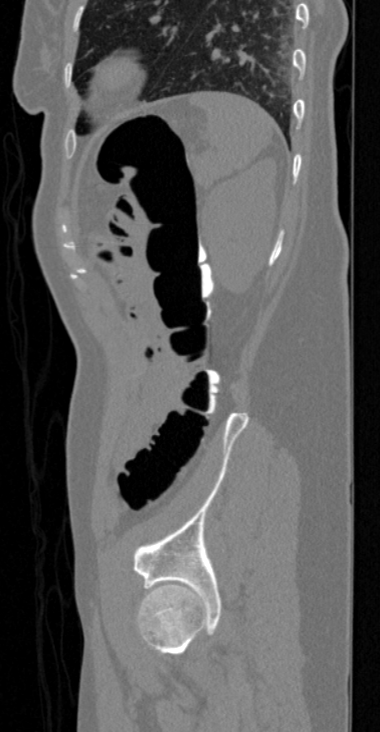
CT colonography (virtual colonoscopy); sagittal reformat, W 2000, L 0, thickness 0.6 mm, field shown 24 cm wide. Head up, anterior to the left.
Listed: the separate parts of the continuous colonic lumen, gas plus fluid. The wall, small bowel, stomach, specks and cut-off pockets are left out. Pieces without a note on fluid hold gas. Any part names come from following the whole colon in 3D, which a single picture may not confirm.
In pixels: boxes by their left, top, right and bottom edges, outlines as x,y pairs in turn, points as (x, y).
The fluid lies against the back wall of the bowel, so the patient is supine (lying on the back).
The plane lies 8 cm left of the midline. The open lumen of the colon shows in 3 places.
1. Descending colon running into the left colic (splenic) flexure: outline (148,115,163,120,183,147,194,193,195,226,199,229,196,236,200,237,206,253,204,263,210,266,213,280,213,289,206,298,210,316,201,322,204,346,192,360,190,353,178,353,171,343,171,335,188,326,168,327,155,295,154,282,161,273,149,264,147,246,152,230,163,224,152,222,131,186,138,169,124,164,119,168,122,176,117,182,110,182,101,176,97,164,101,147,115,129); 3.6 cm wide; 5% of it is fluid, tagged (1000 HU), up to 11 mm deep, fluid at (l=197, t=237, r=213, b=319).
2. Junction of the sigmoid and descending colon: outline (187,411,203,416,207,422,201,426,202,434,192,455,158,496,147,498,138,508,131,507,121,494,120,473,129,476,126,463,141,450,149,452,152,449,150,444,156,443,153,436,160,435,159,429,169,413,184,416); 2.6 cm wide.
3. Descending colon: (l=183, t=370, r=219, b=412); 1.7 cm wide; about 40% fluid, contrast-tagged, about 850 HU, up to 9 mm deep, fluid at (l=205, t=370, r=219, b=412).